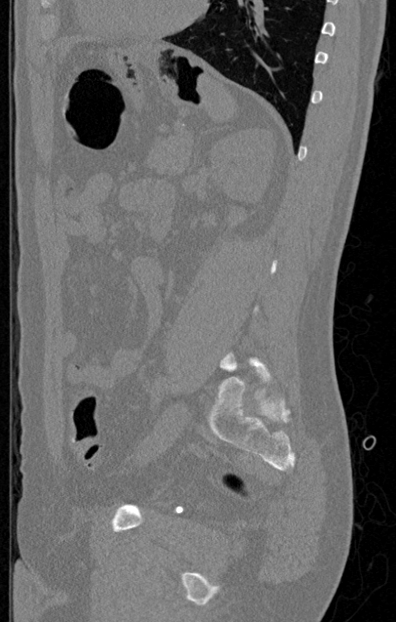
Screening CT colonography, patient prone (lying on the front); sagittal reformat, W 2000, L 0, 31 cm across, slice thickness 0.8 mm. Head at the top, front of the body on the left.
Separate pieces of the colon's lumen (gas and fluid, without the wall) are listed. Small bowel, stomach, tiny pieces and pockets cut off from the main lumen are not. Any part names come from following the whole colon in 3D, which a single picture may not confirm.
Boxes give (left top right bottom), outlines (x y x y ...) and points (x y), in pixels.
The plane lies 5 cm left of the midline. 3 separate pieces of colon lumen.
1. Transverse colon: (66 70 124 148); 4.0 cm wide; no fluid.
2. Sigmoid colon: (74 398 96 439); 1.5 cm wide; gas-filled, no fluid.
3. Rectum near the sigmoid colon: (226 475 241 488); 0.7 cm wide; gas-filled, no fluid.